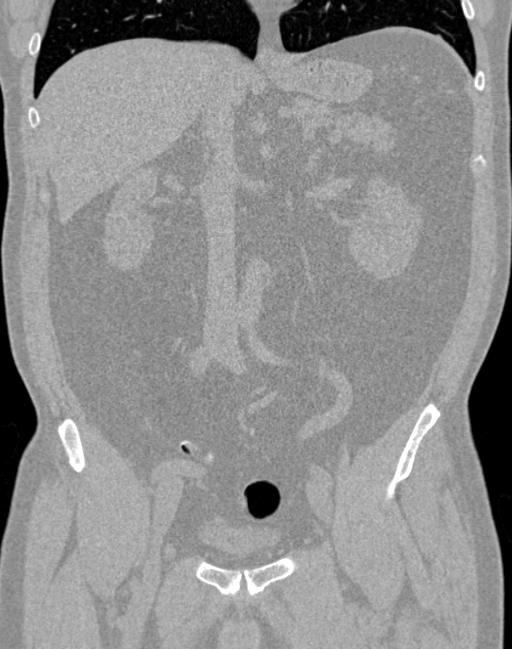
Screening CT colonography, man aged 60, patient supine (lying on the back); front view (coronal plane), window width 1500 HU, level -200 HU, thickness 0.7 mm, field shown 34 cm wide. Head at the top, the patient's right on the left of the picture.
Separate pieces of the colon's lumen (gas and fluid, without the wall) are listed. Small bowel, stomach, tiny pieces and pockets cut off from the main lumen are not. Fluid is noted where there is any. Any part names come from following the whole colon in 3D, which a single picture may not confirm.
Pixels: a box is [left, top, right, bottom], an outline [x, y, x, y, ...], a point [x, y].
One piece of colon lumen.
1. Loop of colon, near the midline: [245, 481, 279, 517]; 2.0 cm wide.